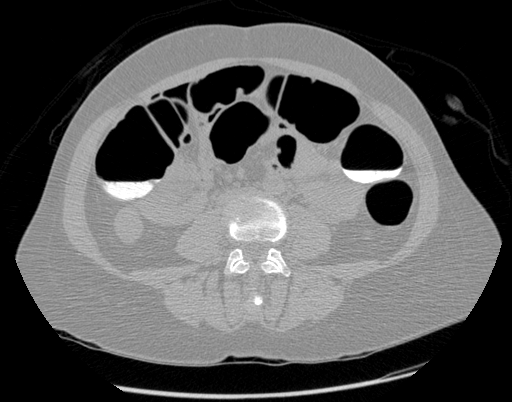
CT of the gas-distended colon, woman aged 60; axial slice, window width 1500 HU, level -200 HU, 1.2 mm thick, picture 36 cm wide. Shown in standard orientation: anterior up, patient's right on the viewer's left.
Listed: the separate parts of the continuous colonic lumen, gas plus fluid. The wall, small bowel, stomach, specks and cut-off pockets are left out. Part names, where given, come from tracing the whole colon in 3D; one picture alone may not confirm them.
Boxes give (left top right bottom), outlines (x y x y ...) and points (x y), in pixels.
The fluid lies against the posterior wall of the bowel, so the patient is supine.
Level: about 3 cm above the top of the iliac crests. The open lumen of the colon shows in 8 places.
Ascending colon, on the patient's right, at (96 106 173 199): 4.7 cm wide, about 20% fluid, contrast-tagged, about 560 HU, up to 15 mm deep, fluid at (101 178 160 199). Right colic (hepatic) flexure running into the ascending colon, on the patient's right, at outline (160 100 165 100 170 104 181 123 182 128 177 136 178 146 176 146 169 137 148 107): 1.4 cm wide, gas only. Sigmoid colon, near the midline, at outline (237 66 259 67 263 71 259 84 247 93 242 87 236 87 234 99 228 103 216 101 208 111 197 109 191 95 192 86 209 74): 2.1 cm wide, gas only. Sigmoid colon, near the midline, at outline (240 102 253 105 267 118 268 123 255 141 247 146 241 158 230 163 215 155 210 134 221 114): 3.0 cm wide, filled with gas. Transverse colon, near the midline, at (268 77 282 106): 0.8 cm wide, filled with gas. Transverse colon, on the patient's left, at (278 75 358 142): 3.9 cm wide, gas-filled, no fluid. Transverse colon, on the patient's left, at (341 125 402 183): 3.8 cm wide, fluid fills about 25%, tagged (780 HU), up to 13 mm deep, fluid at (342 166 400 183). Descending colon, on the patient's left, at (366 181 411 224): 2.9 cm wide, filled with gas.